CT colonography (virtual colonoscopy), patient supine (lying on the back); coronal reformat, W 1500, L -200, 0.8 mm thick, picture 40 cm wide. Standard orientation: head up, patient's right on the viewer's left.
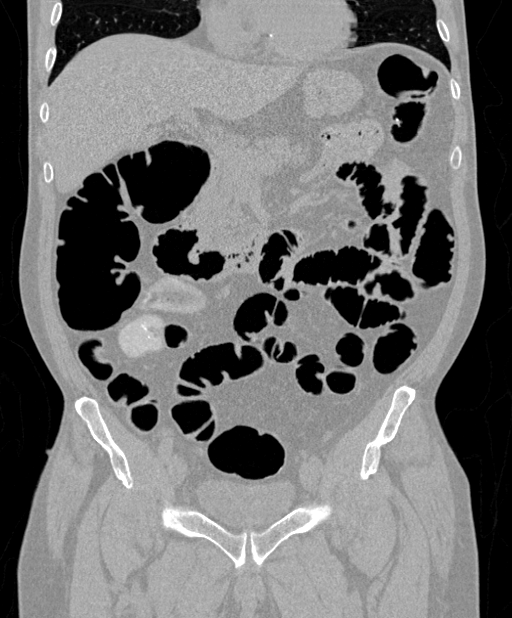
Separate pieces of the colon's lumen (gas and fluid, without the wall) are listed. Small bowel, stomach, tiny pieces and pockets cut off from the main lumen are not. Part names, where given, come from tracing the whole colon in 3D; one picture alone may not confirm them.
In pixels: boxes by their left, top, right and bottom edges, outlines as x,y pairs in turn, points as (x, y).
Colon lumen: 12 pieces.
| Part | Side | Place | Width | Content |
| --- | --- | --- | --- | --- |
| ascending colon near the right colic (hepatic) flexure | on the patient's right | (l=57, t=165, r=139, b=329) | 4.7 cm | gas-filled, no fluid |
| transverse colon running into the right colic (hepatic) flexure | on the patient's right | (l=118, t=141, r=209, b=222) | 4.3 cm | gas-filled, no fluid |
| cecum | on the patient's right | (l=119, t=315, r=162, b=355) | 2.6 cm | filled with fluid, near 200 HU |
| sigmoid colon | on the patient's right | (l=172, t=401, r=210, b=433) | 2.1 cm | filled with gas |
| sigmoid colon | on the patient's right | (l=178, t=386, r=198, b=395) | 0.6 cm | gas-filled, no fluid |
| sigmoid colon | near the midline | outline (227,343,232,344,233,351,239,360,242,358,243,346,254,348,261,357,260,365,237,378,231,378,229,373,222,369,220,371,222,379,214,385,200,376,198,379,204,385,203,387,180,377,183,364,188,358,193,359,196,353,210,346) | 2.2 cm | gas only |
| sigmoid colon | on the patient's right | (l=196, t=422, r=213, b=439) | 0.7 cm | filled with gas |
| sigmoid colon | near the midline | (l=208, t=426, r=283, b=478) | 3.5 cm | filled with gas |
| sigmoid-descending junction | on the patient's left | outline (393,324,403,324,410,329,413,335,411,341,415,344,415,347,409,350,408,356,393,370,381,372,376,368,373,361,375,346,379,338,386,337,398,331,397,328,391,327) | 2.4 cm | filled with gas |
| splenic flexure | on the patient's left | outline (396,54,407,58,416,65,424,79,427,79,434,72,437,76,435,85,431,85,426,89,403,89,396,92,395,96,386,92,379,81,379,68,385,59) | 2.8 cm | filled with gas |
| descending colon near the splenic flexure | on the patient's left | (l=392, t=102, r=423, b=141) | 1.8 cm | filled with gas |
| descending colon | on the patient's left | (l=413, t=210, r=453, b=285) | 2.6 cm | gas-filled, no fluid |